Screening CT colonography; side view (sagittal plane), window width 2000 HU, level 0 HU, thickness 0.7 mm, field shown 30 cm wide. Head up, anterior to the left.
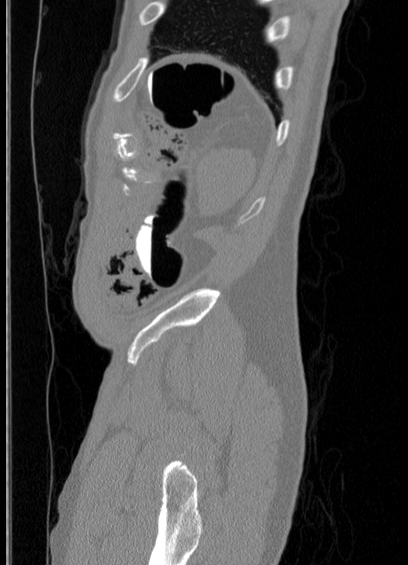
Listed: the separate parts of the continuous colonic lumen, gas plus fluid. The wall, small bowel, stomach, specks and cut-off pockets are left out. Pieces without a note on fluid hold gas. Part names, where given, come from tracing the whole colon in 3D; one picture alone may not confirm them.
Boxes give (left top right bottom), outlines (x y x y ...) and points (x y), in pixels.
Position: prone (face down), as the fluid layers on the front side.
The plane lies 13 cm left of the midline. 2 separate pieces of colon lumen.
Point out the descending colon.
Outline (173 181 183 185 181 216 164 235 164 244 178 253 181 261 173 283 162 286 143 269 135 240 141 226 147 224 147 217 160 216 157 212 167 198 166 188), 2.6 cm wide, about 25% fluid, tagged bright, near 1140 HU, up to 15 mm deep, fluid at (135 216 154 277).
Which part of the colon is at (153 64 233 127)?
Left colic (splenic) flexure, 3.5 cm wide, gas, with bright residue at its wall.